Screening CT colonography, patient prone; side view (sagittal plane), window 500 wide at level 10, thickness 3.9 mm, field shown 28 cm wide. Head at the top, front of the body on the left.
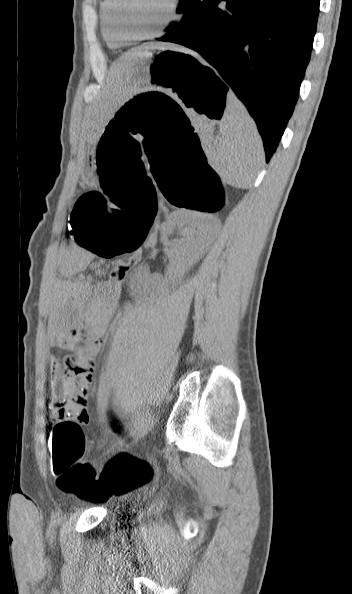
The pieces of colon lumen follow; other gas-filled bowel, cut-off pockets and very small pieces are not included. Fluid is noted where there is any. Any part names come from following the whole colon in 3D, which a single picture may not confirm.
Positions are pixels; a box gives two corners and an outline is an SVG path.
The plane lies 5 cm left of the midline. The open lumen of the colon shows in 3 places.
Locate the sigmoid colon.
x1=49 y1=423 x2=83 y2=473, 2.8 cm wide, about 5% fluid, contrast-tagged, about 610 HU, up to 4 mm deep, fluid at x1=49 y1=434 x2=53 y2=455; outline M121 456L137 460L149 469L148 477L131 489L119 493L112 491L104 498L92 499L62 488L57 481L80 465H86L92 471L93 479L98 481L108 465Z, 2.6 cm wide.
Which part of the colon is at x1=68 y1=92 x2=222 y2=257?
Transverse colon, 4.2 cm wide, almost all gas.